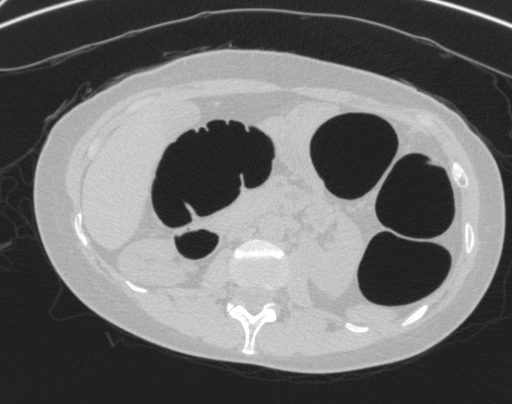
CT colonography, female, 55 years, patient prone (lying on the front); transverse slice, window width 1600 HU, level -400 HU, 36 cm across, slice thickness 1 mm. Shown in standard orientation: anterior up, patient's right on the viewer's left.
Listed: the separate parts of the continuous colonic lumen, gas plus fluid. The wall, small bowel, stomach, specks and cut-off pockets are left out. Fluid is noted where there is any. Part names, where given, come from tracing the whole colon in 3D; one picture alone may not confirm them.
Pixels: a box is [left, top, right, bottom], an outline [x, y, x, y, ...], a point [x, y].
Level: about 11 cm above the top of the iliac crests. The open lumen of the colon shows in 4 places.
1. Colon, on the patient's right: [152, 121, 273, 226]; 5.1 cm wide.
2. Colon, on the patient's left: [311, 113, 397, 198]; 5.3 cm wide.
3. Colon, on the patient's left: [358, 232, 450, 304]; 4.7 cm wide.
4. Colon, on the patient's left: [376, 154, 453, 237]; 5.1 cm wide.